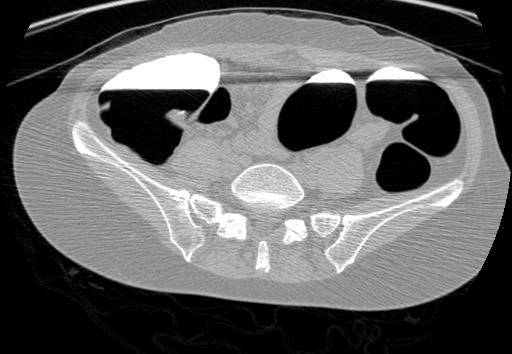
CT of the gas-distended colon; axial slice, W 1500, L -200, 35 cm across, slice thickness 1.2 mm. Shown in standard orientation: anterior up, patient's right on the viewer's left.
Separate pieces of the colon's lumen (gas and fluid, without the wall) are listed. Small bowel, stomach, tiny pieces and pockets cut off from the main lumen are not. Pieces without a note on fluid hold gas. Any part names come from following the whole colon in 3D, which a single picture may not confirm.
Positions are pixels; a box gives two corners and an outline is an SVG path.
Position: prone, as the fluid layers on the anterior side.
Level: about 2 cm below the iliac crests. Colon lumen: 4 pieces.
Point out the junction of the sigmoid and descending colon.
On the patient's left, x1=377 y1=143 x2=429 y2=191, 2.9 cm wide.
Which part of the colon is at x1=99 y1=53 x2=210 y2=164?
Cecum near the ascending colon, 4.0 cm wide, about 40% fluid, contrast-tagged, about 940 HU, up to 28 mm deep, fluid at x1=102 y1=53 x2=210 y2=93.
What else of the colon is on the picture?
Transverse colon, on the patient's left, x1=278 y1=73 x2=355 y2=150, 4.2 cm wide, 10% of it is fluid, contrast-tagged, about 2020 HU, up to 9 mm deep, fluid at x1=308 y1=73 x2=352 y2=85.
Transverse colon, on the patient's left, outline M385 67L419 74L444 91L459 121L458 137L449 152L430 154L403 136L404 128L419 118L416 112L401 122H394L371 111L366 98L368 79Z, 3.5 cm wide, 10% of it is fluid, tagged (1010 HU), up to 11 mm deep, fluid at x1=368 y1=67 x2=427 y2=82.